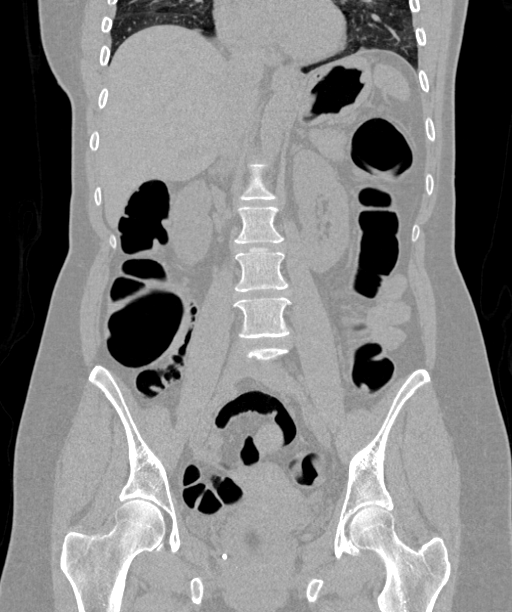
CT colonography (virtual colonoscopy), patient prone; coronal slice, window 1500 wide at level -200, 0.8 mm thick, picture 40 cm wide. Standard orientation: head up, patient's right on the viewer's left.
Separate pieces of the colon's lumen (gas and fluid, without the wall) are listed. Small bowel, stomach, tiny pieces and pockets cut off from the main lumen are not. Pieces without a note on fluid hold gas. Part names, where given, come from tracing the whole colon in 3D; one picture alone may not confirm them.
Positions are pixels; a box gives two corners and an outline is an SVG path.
9 separate pieces of colon lumen.
1. Cecum, on the patient's right: x1=107 y1=293 x2=182 y2=366; 4.6 cm wide.
2. Cecum near the ascending colon, on the patient's right: outline M120 277L141 282L143 285L130 294L123 297H119L114 300L111 297V290L115 280Z; 1.4 cm wide.
3. Hepatic flexure running into the ascending colon, on the patient's right: x1=119 y1=181 x2=168 y2=253; 2.9 cm wide.
4. Upper cecum or lowest ascending colon, on the patient's right: x1=123 y1=259 x2=164 y2=277; 1.4 cm wide.
5. Sigmoid colon, on the patient's left: outline M307 455H312L310 456V463L316 473V476L310 484L299 482V480L300 481L303 478L302 462Z; 1.0 cm wide.
6. Left colic (splenic) flexure, on the patient's left: x1=351 y1=119 x2=411 y2=173; 3.6 cm wide.
7. Junction of the sigmoid and descending colon, on the patient's left: x1=353 y1=344 x2=393 y2=389; 2.1 cm wide.
8. Descending colon, on the patient's left: x1=355 y1=211 x2=397 y2=297; 2.9 cm wide.
9. Descending colon near the left colic (splenic) flexure, on the patient's left: x1=359 y1=188 x2=390 y2=206; 1.4 cm wide.